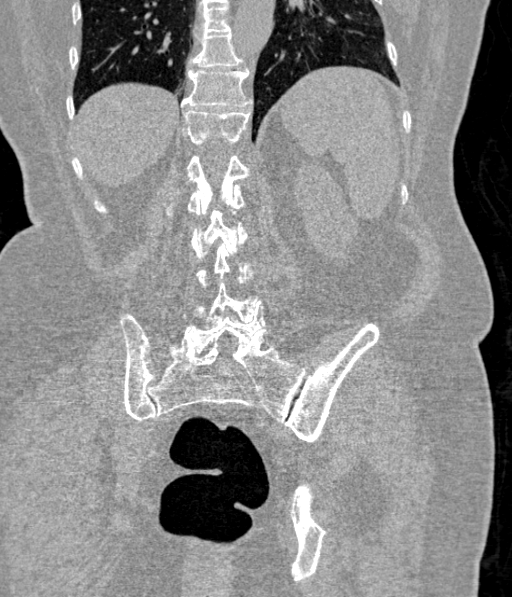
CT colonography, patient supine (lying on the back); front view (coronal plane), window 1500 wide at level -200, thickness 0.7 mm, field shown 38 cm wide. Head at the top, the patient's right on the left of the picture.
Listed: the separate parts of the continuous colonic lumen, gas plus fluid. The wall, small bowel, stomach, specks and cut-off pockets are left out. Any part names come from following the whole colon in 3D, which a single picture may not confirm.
Boxes give (left top right bottom), outlines (x y x y ...) and points (x y), in pixels.
The open lumen of the colon shows in one place.
1. Colonic loop: (160 418 268 541); 4.6 cm wide; no fluid.